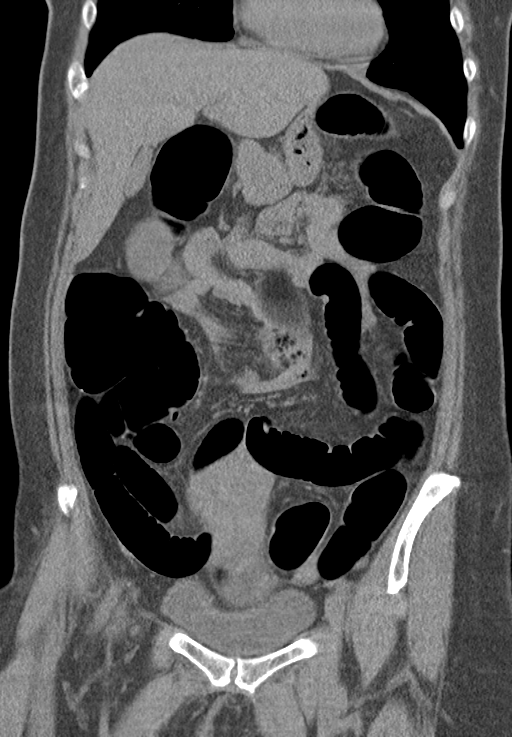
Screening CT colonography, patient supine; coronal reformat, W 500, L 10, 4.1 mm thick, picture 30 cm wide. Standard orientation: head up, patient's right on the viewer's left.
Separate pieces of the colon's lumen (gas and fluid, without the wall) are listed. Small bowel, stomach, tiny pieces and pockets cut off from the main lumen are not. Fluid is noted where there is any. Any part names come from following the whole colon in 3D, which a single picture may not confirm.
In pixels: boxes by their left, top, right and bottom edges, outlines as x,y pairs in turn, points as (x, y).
9 separate pieces of colon lumen.
1. Cecum near the ascending colon, on the patient's right: (l=66, t=274, r=198, b=429); 4.2 cm wide; a trace of fluid.
2. Transverse colon, on the patient's right: (l=126, t=217, r=175, b=280); 2.5 cm wide; filled with fluid, not tagged, about 30 HU.
3. Right colic (hepatic) flexure running into the ascending colon, on the patient's right: (l=152, t=127, r=229, b=217); 4.0 cm wide.
4. Transverse colon, near the midline: (l=256, t=277, r=309, b=376); 3.0 cm wide; both gas and fluid.
5. Sigmoid colon, near the midline: (l=271, t=504, r=328, b=567); 2.5 cm wide.
6. Splenic flexure, on the patient's left: (l=319, t=96, r=381, b=133); 2.1 cm wide.
7. Sigmoid colon, on the patient's left: outline (387,472,395,472,404,483,394,514,374,538,358,534,368,545,347,568,332,576,323,574,321,560,331,540,341,528,354,530,345,516,347,510,355,505,355,491); 2.5 cm wide.
8. Transverse colon, on the patient's left: (l=340, t=207, r=419, b=260); 2.9 cm wide.
9. Transverse colon, on the patient's left: (l=362, t=153, r=420, b=208); 2.6 cm wide.